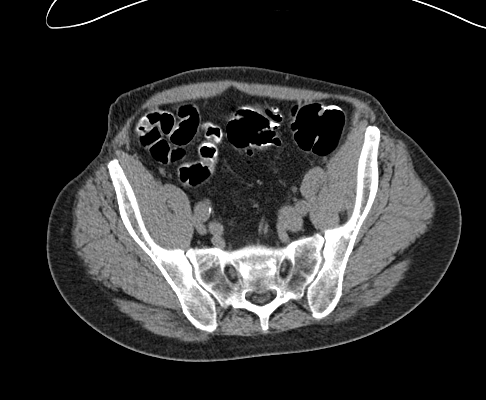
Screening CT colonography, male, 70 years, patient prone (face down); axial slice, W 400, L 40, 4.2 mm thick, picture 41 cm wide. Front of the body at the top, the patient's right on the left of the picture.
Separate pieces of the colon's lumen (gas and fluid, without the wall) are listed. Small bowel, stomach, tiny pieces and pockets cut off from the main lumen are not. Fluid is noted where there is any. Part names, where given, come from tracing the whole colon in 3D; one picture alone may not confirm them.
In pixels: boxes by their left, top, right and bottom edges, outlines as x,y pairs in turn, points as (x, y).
Height: about 7 cm below the iliac crests. Colon lumen: 2 pieces.
Sigmoid colon, near the midline, at outline (245,108,247,111,259,115,268,123,268,125,255,129,256,136,268,133,272,134,269,138,265,137,263,139,266,142,264,142,263,139,260,143,255,140,248,140,247,143,243,145,236,145,229,139,227,126,230,122,242,122,246,118,246,115,243,112,245,111): 1.9 cm wide, gas-filled; some tagged residue lies along the wall. Sigmoid colon, on the patient's left, at (l=292, t=105, r=342, b=153): 2.0 cm wide, gas-filled; some tagged residue lies along the wall.
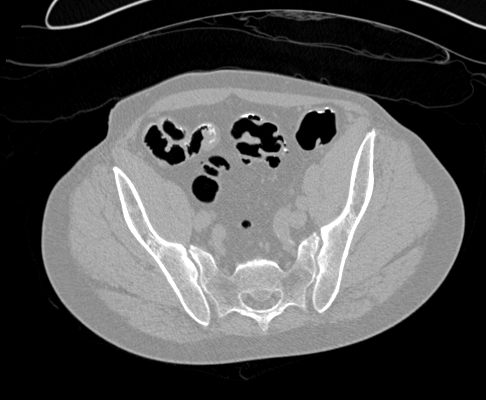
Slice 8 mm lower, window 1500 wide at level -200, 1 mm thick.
5 separate pieces of colon lumen.
Sigmoid colon, on the patient's right, at (l=193, t=176, r=217, b=201): 1.8 cm wide. Sigmoid colon, on the patient's right, at (l=209, t=157, r=228, b=168): 0.7 cm wide. Sigmoid colon, near the midline, at outline (244,118,257,126,261,126,265,123,275,126,276,130,273,131,271,135,274,138,278,136,282,138,282,140,278,138,274,143,279,145,278,149,276,151,268,151,259,146,257,148,258,156,242,153,237,147,238,143,245,143,248,145,258,145,262,143,258,136,252,135,248,130,243,131,238,137,235,137,232,134,235,123): 1.2 cm wide, gas-filled; some tagged residue lies along the wall. Sigmoid colon, near the midline, at (l=267, t=157, r=279, b=166): 0.7 cm wide. Sigmoid colon, on the patient's left, at (l=296, t=110, r=335, b=149): 2.1 cm wide, gas-filled; some tagged residue lies along the wall.
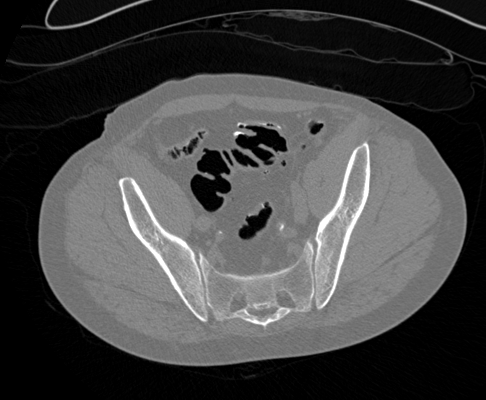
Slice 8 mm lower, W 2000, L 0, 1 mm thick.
Colon lumen: 5 pieces.
Sigmoid colon, on the patient's right, at outline (204,149,218,152,229,170,228,173,223,171,218,174,229,183,230,188,226,192,215,191,215,194,222,198,222,202,214,210,206,209,198,200,191,187,191,181,195,175,200,175,209,180,216,178,213,174,198,169,197,163,206,153): 1.8 cm wide. Sigmoid colon, near the midline, at (l=232, t=150, r=257, b=166): 0.7 cm wide. Sigmoid colon, near the midline, at outline (247,126,262,127,276,131,278,135,284,139,286,149,275,150,272,146,260,142,256,146,272,154,266,160,271,163,265,163,265,161,257,156,250,148,243,147,236,141,239,135,243,135,247,138,257,135,256,131,246,127): 1.4 cm wide, gas-filled; some tagged residue lies along the wall. Sigmoid colon, near the midline, at outline (265,205,270,208,270,213,265,220,264,225,256,230,251,236,245,238,241,237,240,230,244,226,249,225,246,219,252,216,258,216,262,210,267,208): 1.1 cm wide. Sigmoid colon, on the patient's left, at (l=311, t=124, r=322, b=133): 0.6 cm wide.